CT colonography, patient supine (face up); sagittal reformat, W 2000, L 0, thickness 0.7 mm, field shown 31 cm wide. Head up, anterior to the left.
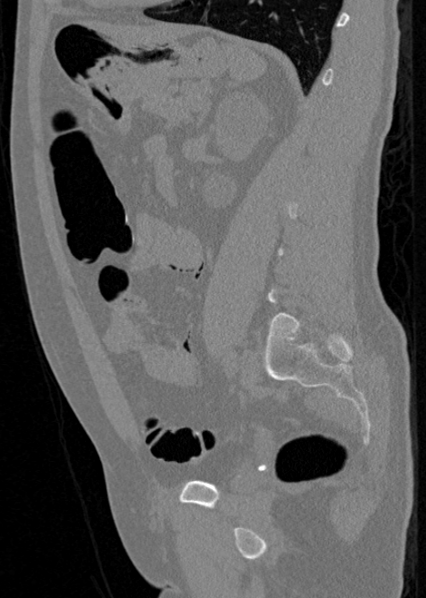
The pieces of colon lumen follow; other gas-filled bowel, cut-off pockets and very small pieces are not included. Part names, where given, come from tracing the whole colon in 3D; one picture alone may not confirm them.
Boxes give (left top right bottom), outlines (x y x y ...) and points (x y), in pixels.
The plane lies 4 cm left of the midline. Colon lumen: 5 pieces.
1. Transverse colon: outline (73 131 89 140 134 239 121 252 104 246 92 262 88 262 90 257 79 260 68 245 70 229 65 226 50 155 54 141); 4.1 cm wide; filled with gas.
2. Transverse colon: (53 112 74 130); 1.1 cm wide; gas-filled, no fluid.
3. Sigmoid colon: (151 428 200 461); 2.1 cm wide; no fluid.
4. Sigmoid colon: (203 431 214 448); 0.7 cm wide; filled with gas.
5. Rectum: (276 435 345 481); 3.0 cm wide; filled with gas.